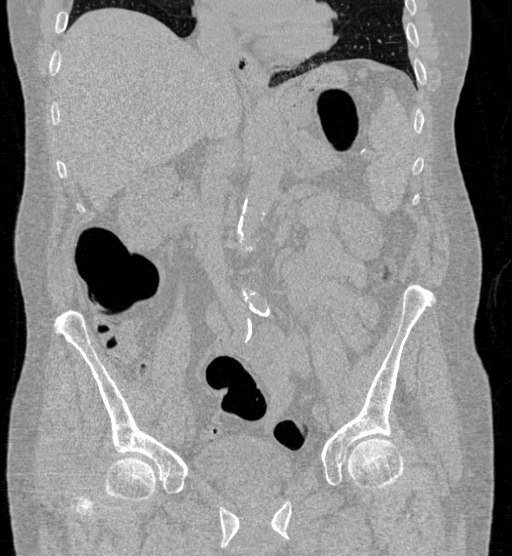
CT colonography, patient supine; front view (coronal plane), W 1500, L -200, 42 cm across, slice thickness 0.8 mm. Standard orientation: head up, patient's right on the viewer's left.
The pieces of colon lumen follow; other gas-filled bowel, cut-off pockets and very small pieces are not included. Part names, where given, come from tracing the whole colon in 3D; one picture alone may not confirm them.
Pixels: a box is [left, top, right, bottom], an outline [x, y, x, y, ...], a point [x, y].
4 separate pieces of colon lumen.
Cecum, on the patient's right, at outline [94, 227, 115, 235, 130, 256, 135, 254, 152, 263, 158, 276, 152, 295, 112, 313, 92, 293, 89, 296, 88, 284, 79, 273, 75, 257, 80, 236]: 4.5 cm wide, filled with gas. Sigmoid colon, near the midline, at outline [225, 356, 237, 361, 252, 378, 264, 400, 265, 411, 262, 416, 248, 419, 223, 409, 222, 402, 229, 387, 227, 385, 213, 387, 207, 380, 206, 371, 216, 358]: 2.8 cm wide, no fluid. Sigmoid colon, on the patient's left, at [274, 420, 303, 449]: 1.9 cm wide, gas-filled, no fluid. Descending colon running into the splenic flexure, on the patient's left, at [318, 90, 357, 150]: 3.0 cm wide, filled with gas.